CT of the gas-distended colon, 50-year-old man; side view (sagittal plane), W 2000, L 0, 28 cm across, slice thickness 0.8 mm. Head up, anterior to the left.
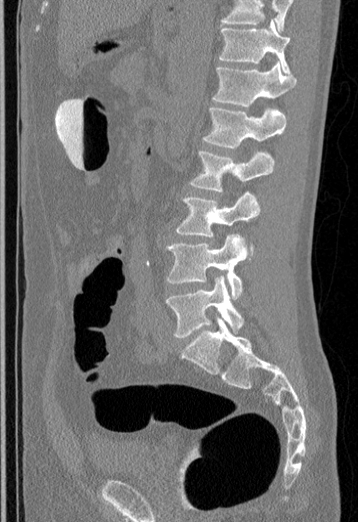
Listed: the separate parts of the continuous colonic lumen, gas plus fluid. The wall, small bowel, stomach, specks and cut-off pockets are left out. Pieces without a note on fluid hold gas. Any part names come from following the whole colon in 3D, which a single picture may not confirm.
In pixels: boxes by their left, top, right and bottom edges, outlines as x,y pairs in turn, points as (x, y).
The fluid lies against the front wall of the bowel, so the patient is prone (face down).
The plane lies 2 cm left of the midline. Colon lumen: 4 pieces.
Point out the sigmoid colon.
Outline (111,257,121,262,123,284,116,291,114,303,109,306,109,319,104,326,86,328,101,333,107,354,94,362,95,366,84,371,75,355,75,299,84,293,82,288,86,277,103,260), 2.8 cm wide; sigmoid colon near the rectum, (l=93, t=385, r=234, b=431), 3.4 cm wide.
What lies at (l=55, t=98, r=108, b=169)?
Transverse colon, 3.7 cm wide, 55% of it is fluid, tagged bright, near 670 HU, up to 25 mm deep, fluid at (l=55, t=99, r=86, b=169).
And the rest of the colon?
Rectum, (l=182, t=414, r=279, b=509), 5.7 cm wide, a little fluid, tagged (410 HU), up to 9 mm deep, fluid at (l=188, t=445, r=199, b=459) and (l=182, t=461, r=191, b=466).